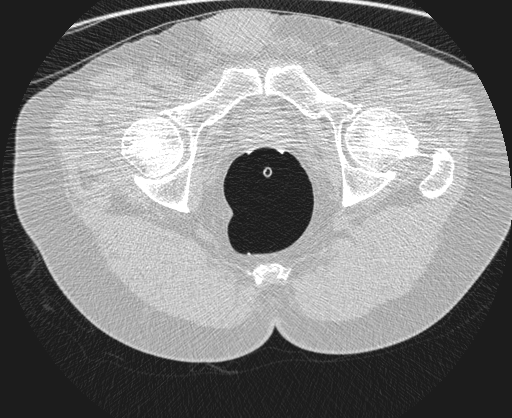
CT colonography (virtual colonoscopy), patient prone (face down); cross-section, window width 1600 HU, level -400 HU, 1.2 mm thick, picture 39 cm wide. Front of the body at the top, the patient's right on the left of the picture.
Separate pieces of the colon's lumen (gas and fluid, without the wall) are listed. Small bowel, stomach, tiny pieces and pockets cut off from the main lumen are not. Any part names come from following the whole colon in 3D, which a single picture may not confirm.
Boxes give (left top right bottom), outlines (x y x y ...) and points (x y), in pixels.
Height: about 14 cm below the top of the iliac crests. The open lumen of the colon shows in one place.
Rectum, near the midline, at (224 148 312 253): 6.2 cm wide, gas, with bright residue at its wall.